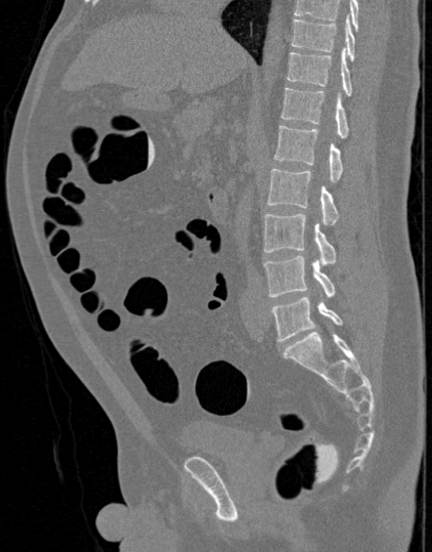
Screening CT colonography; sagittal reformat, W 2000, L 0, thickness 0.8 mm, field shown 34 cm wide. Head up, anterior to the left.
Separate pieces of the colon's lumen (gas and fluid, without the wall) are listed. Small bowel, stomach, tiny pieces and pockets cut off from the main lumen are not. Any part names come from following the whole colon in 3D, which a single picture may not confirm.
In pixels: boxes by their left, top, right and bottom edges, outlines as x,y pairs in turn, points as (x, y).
The fluid lies against the back wall of the bowel, so the patient is supine (face up).
The plane lies in the midline. 8 separate pieces of colon lumen.
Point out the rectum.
Outline (316,444,333,445,337,451,336,469,326,480,312,481,309,489,301,485,296,495,282,496,277,486,279,471,306,445,315,447), 2.8 cm wide, fluid fills about 35%, tagged bright, near 480 HU, up to 20 mm deep, fluid at (l=313, t=444, r=338, b=482); (l=282, t=415, r=301, b=429), 1.1 cm wide, filled with gas.
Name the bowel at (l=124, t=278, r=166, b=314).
Sigmoid colon, 2.3 cm wide, filled with gas.
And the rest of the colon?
Transverse colon, (l=73, t=128, r=96, b=161), 1.7 cm wide, gas-filled, no fluid.
Transverse colon, (l=88, t=132, r=154, b=182), 3.1 cm wide, about 5% fluid, tagged bright, near 580 HU, up to 6 mm deep, fluid at (l=147, t=137, r=154, b=165).
Transverse colon, (l=112, t=116, r=138, b=129), 1.1 cm wide, gas-filled, no fluid.
Sigmoid colon, outline (148,347,157,352,156,359,164,360,176,378,177,395,173,401,163,401,154,396,132,364,132,355), 2.4 cm wide, no fluid.
Rectosigmoid region, (l=196, t=360, r=246, b=414), 3.8 cm wide, gas, with bright residue at its wall.